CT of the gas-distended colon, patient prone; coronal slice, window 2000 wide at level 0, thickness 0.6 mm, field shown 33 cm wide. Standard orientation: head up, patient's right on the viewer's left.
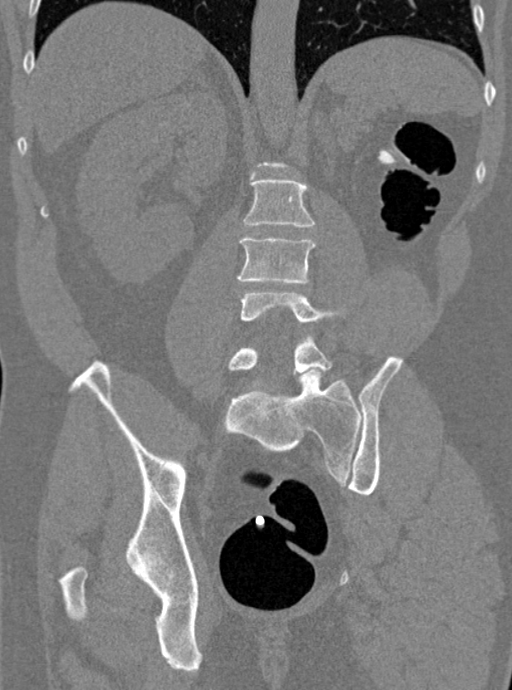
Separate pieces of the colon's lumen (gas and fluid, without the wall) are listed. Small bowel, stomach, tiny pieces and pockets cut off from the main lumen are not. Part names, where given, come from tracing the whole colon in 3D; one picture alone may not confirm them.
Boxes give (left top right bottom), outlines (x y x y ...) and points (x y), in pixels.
Colon lumen: 4 pieces.
1. Rectum near the sigmoid colon, near the midline: outline (289 480 305 485 313 493 326 527 324 547 315 555 290 539 284 540 292 552 311 564 313 581 299 600 280 609 242 604 223 581 222 549 231 535 253 518 258 530 265 527 264 517 268 517 289 532 296 531 296 525 280 516 270 500 278 486); 4.7 cm wide; gas-filled; some tagged residue lies along the wall.
2. Sigmoid colon near the rectum, near the midline: (248 475 269 485); 0.5 cm wide; filled with gas.
3. Descending colon, on the patient's left: (381 170 439 239); 2.8 cm wide; gas-filled, no fluid.
4. Descending colon, on the patient's left: (396 122 454 174); 2.5 cm wide; filled with gas.